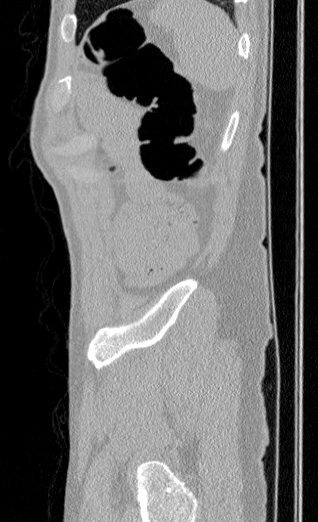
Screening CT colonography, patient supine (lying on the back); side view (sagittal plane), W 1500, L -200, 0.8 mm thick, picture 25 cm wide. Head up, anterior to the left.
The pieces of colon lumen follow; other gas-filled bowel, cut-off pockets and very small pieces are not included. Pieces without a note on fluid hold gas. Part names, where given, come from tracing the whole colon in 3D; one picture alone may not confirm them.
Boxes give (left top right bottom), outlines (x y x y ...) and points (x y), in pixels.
The plane lies 12 cm left of the midline. 2 separate pieces of colon lumen.
Splenic flexure at (84 43 97 62): 0.5 cm wide. Descending colon running into the splenic flexure at outline (121 8 129 10 142 28 144 40 136 48 155 46 171 62 172 71 184 78 192 90 192 130 172 140 175 145 186 143 194 149 187 162 189 166 201 161 191 175 158 178 142 161 140 147 151 141 141 140 138 130 146 113 159 106 159 97 153 96 144 105 135 95 131 99 116 95 108 86 104 70 119 58 105 59 105 51 94 48 90 32 104 23 111 11): 3.9 cm wide.